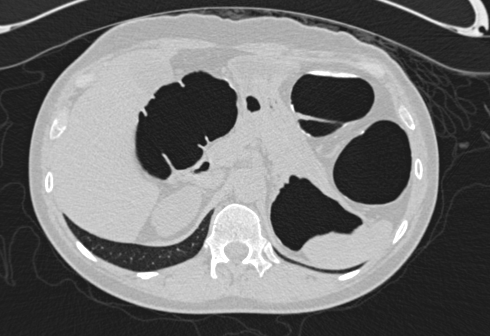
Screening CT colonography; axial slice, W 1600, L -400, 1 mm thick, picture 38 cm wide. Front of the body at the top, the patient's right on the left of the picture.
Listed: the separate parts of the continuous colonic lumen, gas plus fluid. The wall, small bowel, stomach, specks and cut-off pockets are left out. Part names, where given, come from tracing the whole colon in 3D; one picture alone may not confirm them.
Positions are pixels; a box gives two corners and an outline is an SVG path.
Patient prone: fluid settles along the front wall.
Height: about 16 cm above the top of the iliac crests. 4 separate pieces of colon lumen.
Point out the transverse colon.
Transverse colon running into the hepatic flexure, on the patient's right, x1=136 y1=72 x2=236 y2=178, 4.8 cm wide, filled with gas; on the patient's left, x1=291 y1=71 x2=373 y2=121, 3.8 cm wide, about 5% fluid, tagged (440 HU), up to 5 mm deep, fluid at x1=310 y1=71 x2=352 y2=77; on the patient's left, outline M300 120L316 121L330 124L336 123L340 125L326 134L312 135L301 126L299 121Z, 1.1 cm wide, no fluid.
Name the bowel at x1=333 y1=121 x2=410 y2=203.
Descending colon, 5.5 cm wide, filled with gas.